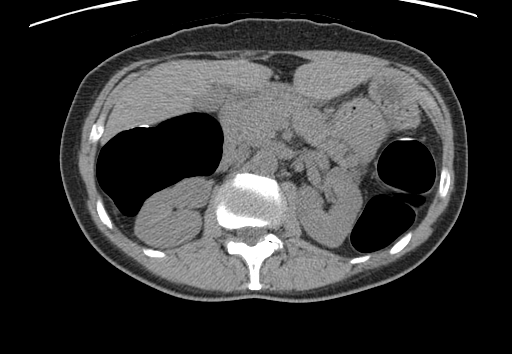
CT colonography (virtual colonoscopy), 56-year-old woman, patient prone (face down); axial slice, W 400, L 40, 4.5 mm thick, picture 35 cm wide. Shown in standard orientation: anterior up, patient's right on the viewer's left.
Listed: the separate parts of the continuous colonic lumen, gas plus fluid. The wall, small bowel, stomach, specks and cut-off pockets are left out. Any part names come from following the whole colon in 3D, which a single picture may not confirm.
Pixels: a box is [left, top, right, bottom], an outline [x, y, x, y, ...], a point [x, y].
The slice lies about 10 cm above the iliac crests. Colon lumen: 3 pieces.
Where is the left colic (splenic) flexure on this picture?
On the patient's left, [352, 200, 413, 250], 2.7 cm wide, no fluid; on the patient's left, [379, 137, 433, 190], 3.1 cm wide, a little fluid, up to 3 mm deep, fluid at [398, 137, 415, 141].
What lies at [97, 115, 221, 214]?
Right colic (hepatic) flexure, 4.5 cm wide, no fluid.